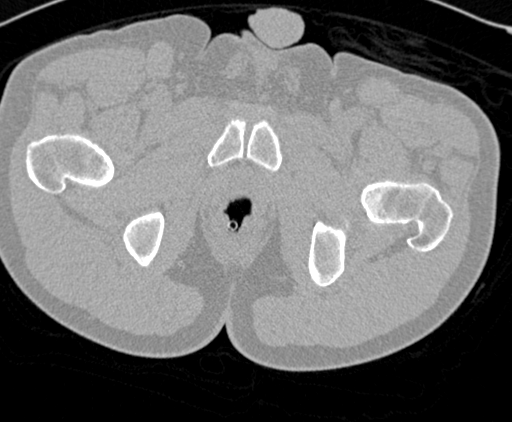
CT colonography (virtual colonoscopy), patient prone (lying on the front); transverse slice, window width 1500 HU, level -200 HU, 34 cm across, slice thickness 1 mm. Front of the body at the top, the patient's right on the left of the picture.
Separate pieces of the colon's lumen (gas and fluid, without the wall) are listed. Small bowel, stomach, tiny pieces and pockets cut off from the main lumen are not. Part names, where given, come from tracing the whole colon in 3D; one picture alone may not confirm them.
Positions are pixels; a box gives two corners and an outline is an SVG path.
Height: about 19 cm below the top of the iliac crests. The open lumen of the colon shows in one place.
1. Rectum: outline M244 199L249 201V212L242 217L239 226L238 222L235 219H230L227 209L231 203L235 201H241Z; 1.1 cm wide; no fluid.